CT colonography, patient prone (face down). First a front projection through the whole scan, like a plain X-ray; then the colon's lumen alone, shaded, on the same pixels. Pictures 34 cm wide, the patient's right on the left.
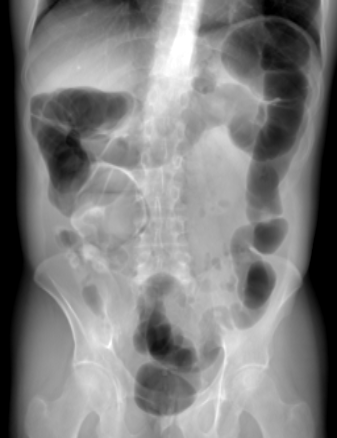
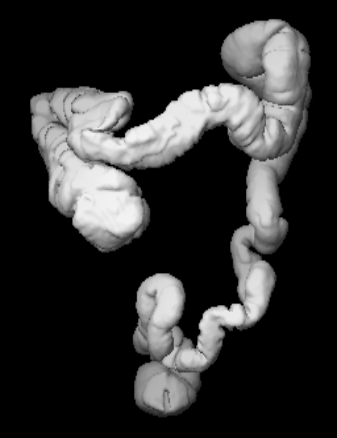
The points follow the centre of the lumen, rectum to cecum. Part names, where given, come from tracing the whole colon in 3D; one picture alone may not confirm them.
Boxes give (left top right bottom), outlines (x y x y ...) and points (x y), in pixels.
Rectum: (163 407) -> (173 381) -> (177 349) -> (165 337).
Upper rectum or lowest sigmoid colon: (165 337) -> (150 335) -> (151 308).
Sigmoid colon: (151 308) -> (168 286) -> (164 319) -> (159 349) -> (186 363) -> (211 349) -> (215 317) -> (249 317) -> (259 279) -> (261 273).
Sigmoid-descending junction: (261 273) -> (252 297) -> (246 263) -> (241 246).
Descending colon: (241 246) -> (269 241) -> (268 222) -> (263 189) -> (271 162) -> (285 129) -> (294 94) -> (261 72) -> (241 53).
Splenic flexure: (241 53) -> (272 39) -> (286 52) -> (285 68).
Transverse colon: (285 68) -> (289 98) -> (277 135) -> (250 136) -> (234 110) -> (197 121) -> (164 138) -> (128 153) -> (92 141) -> (100 111) -> (89 112).
Right colic (hepatic) flexure: (89 112) -> (70 107) -> (54 126).
Ascending colon: (54 126) -> (59 151) -> (68 172) -> (78 184).
Upper cecum or lowest ascending colon: (78 184) -> (114 198).
Cecum: (114 198) -> (112 231) -> (108 236).
Length along the centre, lowest rectum to cecum: 169 cm. Gas 1,770 mL, fluid 160 mL. The lumen is widest in the descending colon (4.0 cm). The splenic flexure is 21 cm and the hepatic flexure 14 cm above the iliac crests.